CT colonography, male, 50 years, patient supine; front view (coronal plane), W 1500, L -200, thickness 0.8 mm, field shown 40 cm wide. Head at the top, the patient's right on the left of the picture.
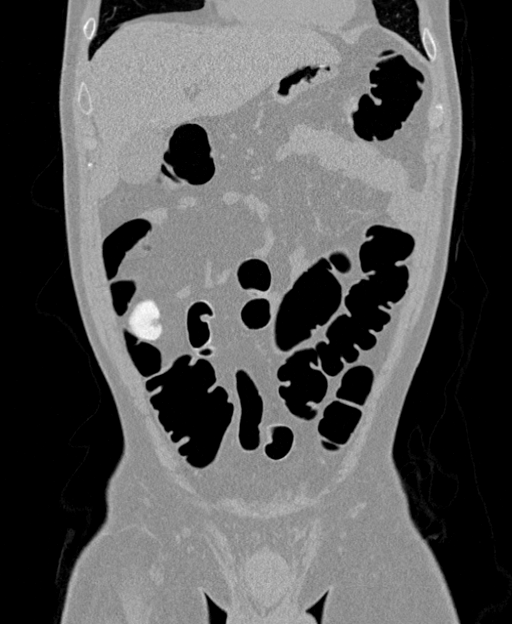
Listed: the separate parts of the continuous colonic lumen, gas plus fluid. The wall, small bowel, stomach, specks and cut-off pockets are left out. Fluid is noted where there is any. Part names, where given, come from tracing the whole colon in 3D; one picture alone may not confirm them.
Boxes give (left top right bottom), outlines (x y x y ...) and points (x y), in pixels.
8 separate pieces of colon lumen.
Cecum, on the patient's right, at outline (183 356 190 358 190 367 198 360 208 362 215 379 206 391 221 387 226 402 232 405 217 450 203 466 191 464 188 456 179 451 190 436 185 434 173 441 174 431 166 430 159 419 160 411 150 400 163 385 151 390 146 386 148 380 167 372): 4.1 cm wide. Right colic (hepatic) flexure, on the patient's right, at (164 124 214 183): 3.1 cm wide. Sigmoid colon, on the patient's left, at outline (321 259 328 262 330 268 326 270 340 286 339 303 323 324 317 323 309 330 308 337 283 349 276 338 281 303 297 280): 3.8 cm wide. Sigmoid colon, on the patient's left, at outline (375 225 412 238 409 254 393 263 406 267 404 293 387 300 389 307 377 305 388 321 380 330 367 330 375 339 369 348 352 343 355 360 340 356 336 374 323 369 318 355 316 365 308 363 324 376 326 388 319 402 304 404 314 415 301 417 280 395 280 386 291 381 281 380 278 371 295 352 327 345 329 327 340 316 352 316 345 303 351 288 376 273 364 272 360 259): 2.6 cm wide. Sigmoid colon, on the patient's left, at (318 402 360 443): 2.5 cm wide. Sigmoid colon, on the patient's left, at (330 254 349 272): 1.1 cm wide. Sigmoid colon, on the patient's left, at (337 366 372 404): 2.3 cm wide. Splenic flexure running into the transverse colon, on the patient's left, at outline (398 55 421 74 422 81 415 81 420 95 400 122 400 127 394 129 390 136 378 139 374 134 369 140 361 137 354 128 353 117 359 109 361 97 366 94 375 106 382 104 382 99 371 91 378 84 371 82 370 73 380 69 377 66 379 63): 3.0 cm wide.